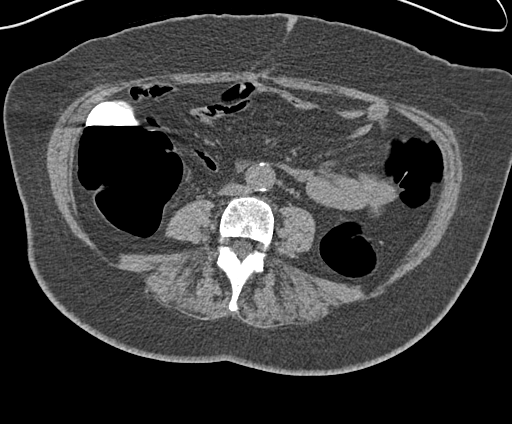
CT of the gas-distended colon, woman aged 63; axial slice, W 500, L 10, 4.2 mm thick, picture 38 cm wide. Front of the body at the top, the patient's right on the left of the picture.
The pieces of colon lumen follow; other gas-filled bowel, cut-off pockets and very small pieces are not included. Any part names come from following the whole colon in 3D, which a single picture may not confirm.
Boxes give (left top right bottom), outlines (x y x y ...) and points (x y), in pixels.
The fluid lies against the front wall of the bowel, so the patient is prone (lying on the front).
Level: about 1 cm above the iliac crests. Colon lumen: 3 pieces.
1. Cecum near the ascending colon, on the patient's right: outline (104 102 126 110 136 128 163 135 171 145 163 146 164 153 174 154 180 161 175 188 161 207 156 228 147 235 119 227 99 207 96 199 114 188 112 181 103 178 97 186 88 188 79 176 80 148 89 115); 4.7 cm wide; fluid fills about 10%, contrast-tagged, about 1070 HU, up to 20 mm deep, fluid at (87 102 136 127).
2. Descending colon, on the patient's left: (321 226 373 274); 2.5 cm wide; gas-filled, no fluid.
3. Transverse colon, on the patient's left: outline (415 143 424 147 430 144 435 145 440 156 441 170 436 176 427 177 427 194 422 202 411 204 401 197 401 194 409 189 402 186 401 183 410 171 405 169 400 178 396 180 396 174 390 170 390 166 403 147); 2.3 cm wide; gas-filled, no fluid.